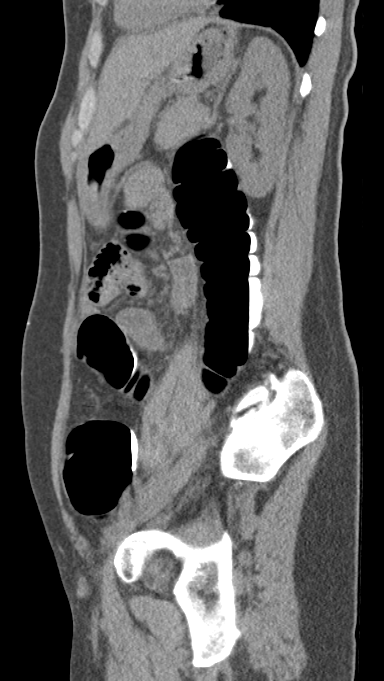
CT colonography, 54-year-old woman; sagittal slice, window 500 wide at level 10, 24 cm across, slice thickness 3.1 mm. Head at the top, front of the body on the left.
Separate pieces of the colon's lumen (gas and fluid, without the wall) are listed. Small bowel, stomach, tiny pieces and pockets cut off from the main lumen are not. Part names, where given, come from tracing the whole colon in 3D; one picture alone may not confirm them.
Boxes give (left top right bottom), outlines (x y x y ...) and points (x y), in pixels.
The fluid lies against the posterior wall of the bowel, so the patient is supine (face up).
The plane lies 5 cm left of the midline. Colon lumen: 5 pieces.
Colonic loop at (64 422 136 514): 3.7 cm wide, fluid fills about 5%, tagged (980 HU), up to 4 mm deep, fluid at (130 433 136 474). Colonic loop at outline (96 315 110 320 118 329 132 358 131 370 120 387 108 379 105 369 102 370 90 363 89 354 79 353 80 329 86 319): 2.4 cm wide, gas, with bright residue at its wall. Colonic loop at (122 214 139 225): 0.7 cm wide, filled with gas. Colonic loop at outline (209 139 218 144 212 148 215 152 222 150 229 158 230 166 222 166 218 172 232 171 234 191 244 198 243 213 252 218 250 229 242 232 253 233 255 249 244 256 257 259 258 271 251 277 259 281 261 296 259 319 251 329 251 349 241 363 233 364 230 375 206 362 207 329 211 321 205 288 208 280 202 271 206 261 197 255 201 241 190 239 191 228 179 216 175 195 175 189 183 184 174 179 180 150): 3.6 cm wide, fluid fills about 10%, tagged (750 HU), up to 10 mm deep, fluid at (246 215 252 229), (247 232 255 252) and (246 256 261 352). Colonic loop at (206 372 223 388): 0.8 cm wide, no fluid.